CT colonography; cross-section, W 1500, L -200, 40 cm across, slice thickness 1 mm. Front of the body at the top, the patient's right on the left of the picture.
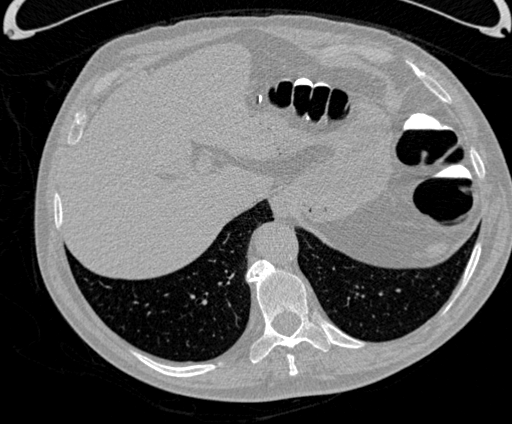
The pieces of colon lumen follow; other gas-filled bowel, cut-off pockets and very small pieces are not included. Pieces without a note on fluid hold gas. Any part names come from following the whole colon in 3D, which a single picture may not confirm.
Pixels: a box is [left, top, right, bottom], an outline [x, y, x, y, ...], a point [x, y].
The fluid lies against the front wall of the bowel, so the patient is prone (face down).
Level: about 19 cm above the top of the iliac crests. Colon lumen: 6 pieces.
| Part | Side | Place | Width | Content |
| --- | --- | --- | --- | --- |
| transverse colon | near the midline | [269, 82, 291, 106] | 1.3 cm | gas |
| transverse colon | on the patient's left | [294, 78, 329, 119] | 2.3 cm | about 15% fluid, contrast-tagged, about 1500 HU, up to 9 mm deep, fluid at [295, 78, 321, 88] |
| transverse colon | on the patient's left | [328, 89, 347, 118] | 1.2 cm | gas |
| transverse colon near the left colic (splenic) flexure | on the patient's left | [396, 114, 456, 164] | 2.8 cm | 25% of it is fluid, tagged (1010 HU), up to 14 mm deep, fluid at [404, 114, 450, 131] |
| descending colon near the left colic (splenic) flexure | on the patient's left | [414, 164, 472, 220] | 3.2 cm | fluid fills about 20%, contrast-tagged, about 920 HU, up to 13 mm deep, fluid at [434, 164, 471, 180] |
| left colic (splenic) flexure | on the patient's left | [446, 148, 462, 162] | 0.7 cm | gas |